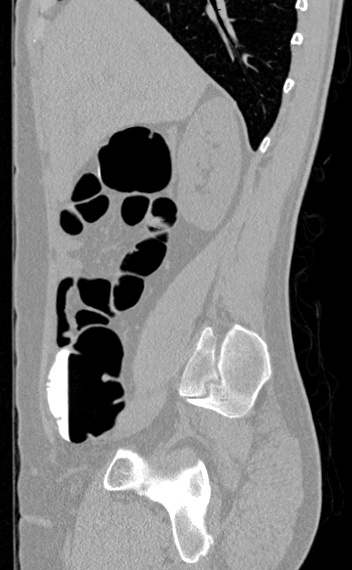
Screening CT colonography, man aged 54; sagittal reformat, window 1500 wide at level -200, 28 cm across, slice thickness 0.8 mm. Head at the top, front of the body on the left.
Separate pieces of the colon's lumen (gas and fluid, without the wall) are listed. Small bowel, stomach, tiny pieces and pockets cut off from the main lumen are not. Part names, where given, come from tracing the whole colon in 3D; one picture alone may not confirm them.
In pixels: boxes by their left, top, right and bottom edges, outlines as x,y pairs in turn, points as (x, y).
Position: prone, as the fluid layers on the front side.
The plane lies 5 cm right of the midline. The open lumen of the colon shows in 2 places.
1. Colon: (l=47, t=327, r=123, b=442); 4.6 cm wide; 25% of it is fluid, tagged (740 HU), up to 20 mm deep, fluid at (l=47, t=347, r=71, b=439).
2. Colon: (l=99, t=127, r=170, b=192); 4.5 cm wide; gas-filled, no fluid.